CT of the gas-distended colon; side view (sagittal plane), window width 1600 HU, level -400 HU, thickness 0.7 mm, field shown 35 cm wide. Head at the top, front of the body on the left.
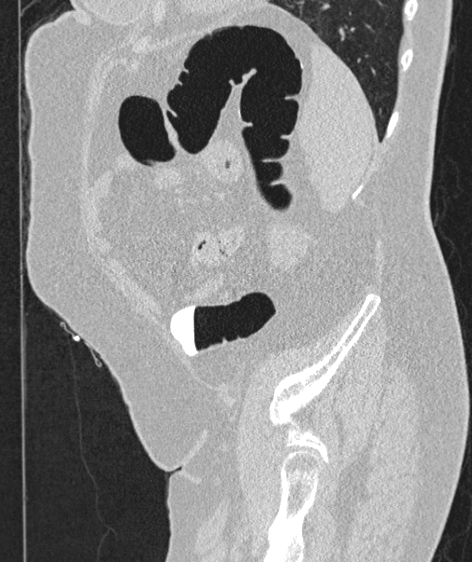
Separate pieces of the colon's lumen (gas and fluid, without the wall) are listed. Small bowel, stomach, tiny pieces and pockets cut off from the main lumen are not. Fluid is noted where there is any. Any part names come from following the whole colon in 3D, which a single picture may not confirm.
In pixels: boxes by their left, top, right and bottom edges, outlines as x,y pairs in turn, points as (x, y).
The fluid lies against the front wall of the bowel, so the patient is prone (lying on the front).
The plane lies 9 cm left of the midline. 3 separate pieces of colon lumen.
1. Loop of colon: (l=119, t=96, r=174, b=164); 3.3 cm wide.
2. Loop of colon: outline (245,26,278,33,301,71,298,92,283,97,297,104,291,131,279,136,287,148,260,160,281,167,267,185,281,184,289,194,283,207,274,207,263,194,242,133,253,126,242,118,241,97,255,67,242,73,240,82,227,81,230,91,200,150,182,146,167,114,178,115,168,95,183,84,179,78,189,72,184,64,194,45,213,32); 3.6 cm wide.
3. Loop of colon: outline (250,293,265,294,274,312,261,327,246,337,237,334,234,339,227,340,223,336,220,342,196,348,195,351,185,351,174,337,170,324,179,311,189,306,226,306); 3.1 cm wide; about 25% fluid, contrast-tagged, about 960 HU, up to 21 mm deep, fluid at (l=170, t=306, r=197, b=351).